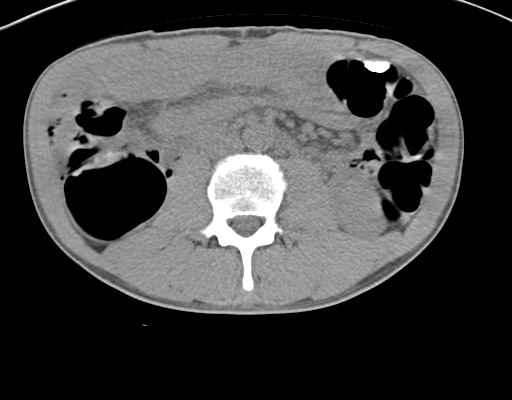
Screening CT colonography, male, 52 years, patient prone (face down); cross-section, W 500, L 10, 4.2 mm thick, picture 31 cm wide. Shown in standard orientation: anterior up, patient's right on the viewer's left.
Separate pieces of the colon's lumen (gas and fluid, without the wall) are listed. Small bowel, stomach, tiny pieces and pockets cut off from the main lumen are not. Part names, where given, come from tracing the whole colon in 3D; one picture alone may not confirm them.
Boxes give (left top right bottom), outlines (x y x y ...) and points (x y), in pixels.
The slice lies about 4 cm above the iliac crests. Colon lumen: 5 pieces.
1. Ascending colon, on the patient's right: (66 159 164 230); 3.9 cm wide; filled with gas.
2. Transverse colon, on the patient's left: outline (354 61 365 69 368 63 385 63 388 68 382 73 385 74 390 70 382 77 383 90 379 108 370 115 361 115 352 111 349 106 350 100 337 91 329 81 329 72 332 67 337 63 342 63 340 81 342 87); 2.3 cm wide; fluid fills about 10%, tagged bright, near 880 HU, up to 7 mm deep, fluid at (366 63 388 73).
3. Transverse colon, on the patient's left: (379 122 391 146); 0.8 cm wide; gas-filled, no fluid.
4. Descending colon, on the patient's left: outline (413 163 426 164 429 174 428 181 425 184 417 177 414 171 412 173 412 178 419 190 419 195 416 198 416 206 411 210 407 210 396 197 400 194 397 182 393 181 385 186 381 181 380 175 383 168 389 164 410 165); 1.2 cm wide; gas only.
5. Transverse colon, on the patient's left: outline (413 97 418 97 427 103 431 112 431 118 428 124 420 126 415 131 418 134 424 134 425 138 412 153 407 143 406 131 395 124 392 118 398 105); 1.8 cm wide; gas only.